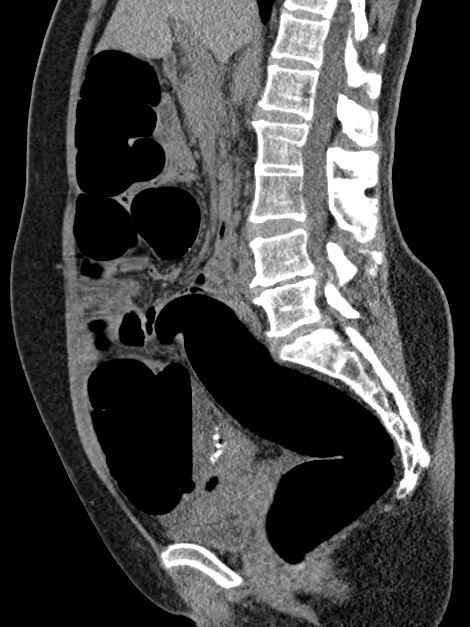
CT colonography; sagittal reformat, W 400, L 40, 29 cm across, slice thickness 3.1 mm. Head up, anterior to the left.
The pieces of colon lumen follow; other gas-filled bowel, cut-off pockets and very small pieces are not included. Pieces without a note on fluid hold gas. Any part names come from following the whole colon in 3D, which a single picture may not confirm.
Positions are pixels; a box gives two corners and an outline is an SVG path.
The fluid lies against the back wall of the bowel, so the patient is supine (face up).
The plane lies in the midline. Colon lumen: 5 pieces.
Loop of colon at x1=75 y1=197 x2=127 y2=258: 2.7 cm wide. Loop of colon at x1=77 y1=52 x2=162 y2=195: 3.8 cm wide. Loop of colon at x1=89 y1=361 x2=217 y2=513: 6.5 cm wide, about 15% fluid, not tagged, about 20 HU, up to 18 mm deep, fluid at x1=189 y1=386 x2=217 y2=481. Loop of colon at x1=132 y1=189 x2=198 y2=257: 3.6 cm wide. Loop of colon at outline M190 296L206 297L226 306L272 364L343 395L373 418L389 441L390 455L383 460L391 471L386 487L351 519L309 546L295 560L279 552L270 533V518L284 478L301 465L344 461L350 456L293 449L257 432L219 402L190 360L185 332L177 330L164 337L157 330L164 310L172 302Z: 4.4 cm wide.